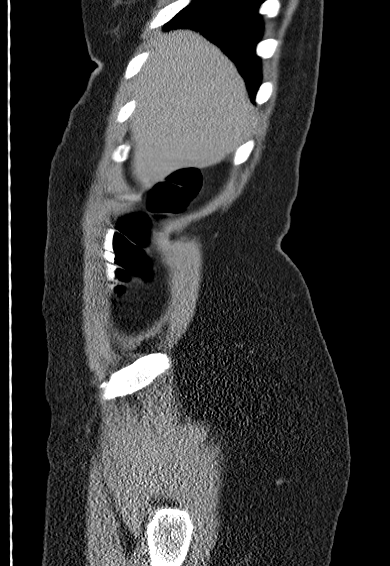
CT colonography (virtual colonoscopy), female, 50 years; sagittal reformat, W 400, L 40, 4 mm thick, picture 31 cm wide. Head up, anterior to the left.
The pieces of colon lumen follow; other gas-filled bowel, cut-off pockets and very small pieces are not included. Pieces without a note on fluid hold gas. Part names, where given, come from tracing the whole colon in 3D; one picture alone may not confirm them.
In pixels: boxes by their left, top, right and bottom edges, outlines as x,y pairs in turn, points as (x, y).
The fluid lies against the front wall of the bowel, so the patient is prone (lying on the front).
The plane lies 12 cm right of the midline. Colon lumen: 3 pieces.
1. Cecum near the ascending colon: (l=107, t=233, r=140, b=269); 1.8 cm wide; fluid fills about 25%, tagged bright, near 670 HU, up to 8 mm deep, fluid at (l=107, t=233, r=116, b=261).
2. Cecum-ascending junction: outline (125,224,131,227,135,225,139,227,142,234,142,239,140,243,138,243,120,230,120,226); 1.0 cm wide.
3. Hepatic flexure running into the ascending colon: outline (191,168,196,169,201,179,198,190,181,203,177,209,158,209,152,194,156,187,165,183,178,190,186,189,188,187,187,185,168,179,178,172); 2.0 cm wide.